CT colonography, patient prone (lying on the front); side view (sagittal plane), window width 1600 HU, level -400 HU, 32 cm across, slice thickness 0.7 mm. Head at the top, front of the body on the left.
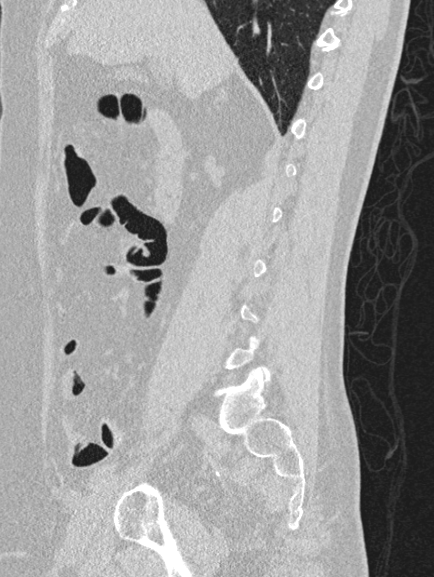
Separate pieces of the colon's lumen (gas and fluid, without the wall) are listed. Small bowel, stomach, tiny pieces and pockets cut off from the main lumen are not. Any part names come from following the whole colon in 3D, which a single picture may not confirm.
In pixels: boxes by their left, top, right and bottom edges, outlines as x,y pairs in turn, points as (x, y).
The plane lies 4 cm right of the midline. The open lumen of the colon shows in 3 places.
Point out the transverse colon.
Outline (69,145,72,147,75,155,85,161,88,165,95,180,93,186,89,189,84,200,79,205,73,201,69,190,70,185,65,164,65,148), 1.9 cm wide, gas-filled, no fluid; (l=99, t=95, r=118, b=117), 1.4 cm wide, filled with gas; (l=121, t=94, r=140, b=120), 1.4 cm wide, no fluid.